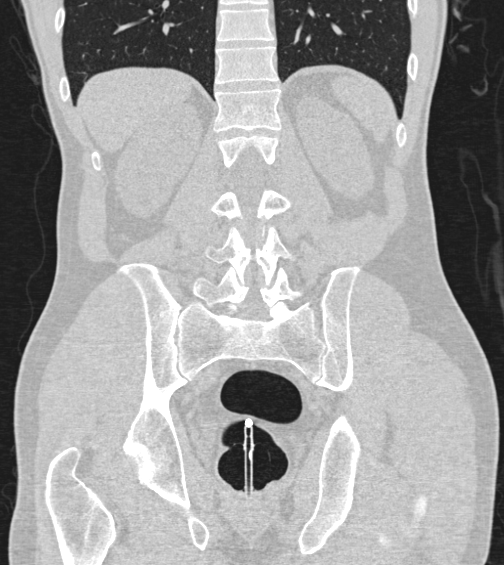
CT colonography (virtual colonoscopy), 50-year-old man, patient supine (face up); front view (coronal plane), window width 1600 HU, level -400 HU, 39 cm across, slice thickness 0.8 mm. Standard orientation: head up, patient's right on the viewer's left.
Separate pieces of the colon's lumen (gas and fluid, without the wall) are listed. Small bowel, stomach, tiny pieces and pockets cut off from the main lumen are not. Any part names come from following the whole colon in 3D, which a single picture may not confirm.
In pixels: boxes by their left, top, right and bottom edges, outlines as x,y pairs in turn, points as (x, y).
The open lumen of the colon shows in 3 places.
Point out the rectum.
Near the midline, (l=218, t=421, r=244, b=489), 2.0 cm wide, gas only; near the midline, outline (253,425,269,435,272,441,284,453,287,462,285,471,279,478,266,482,263,487,258,489,253,484,253,452,256,444,254,443), 2.6 cm wide, gas-filled, no fluid.
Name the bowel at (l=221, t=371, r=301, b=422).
Rectosigmoid region, 3.6 cm wide, filled with gas.